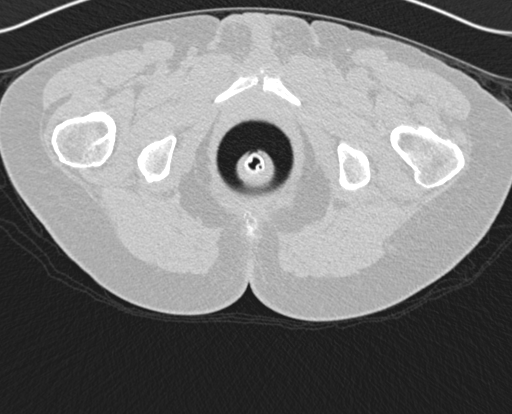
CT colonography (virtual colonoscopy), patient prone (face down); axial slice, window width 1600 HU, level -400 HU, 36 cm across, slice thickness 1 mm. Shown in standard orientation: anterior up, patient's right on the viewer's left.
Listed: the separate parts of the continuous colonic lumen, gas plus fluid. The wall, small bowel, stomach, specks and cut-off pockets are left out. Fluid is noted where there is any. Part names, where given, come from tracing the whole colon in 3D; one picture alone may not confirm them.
Pixels: a box is [left, top, right, bottom], an outline [x, y, x, y, ...], a point [x, y].
Height: about 16 cm below the iliac crests. Colon lumen: one piece.
1. Rectum, near the midline: outline [248, 122, 272, 125, 288, 140, 291, 164, 280, 182, 275, 179, 276, 166, 273, 159, 261, 148, 247, 150, 237, 159, 234, 173, 239, 185, 229, 183, 222, 175, 218, 166, 220, 144, 230, 130]; 2.0 cm wide.